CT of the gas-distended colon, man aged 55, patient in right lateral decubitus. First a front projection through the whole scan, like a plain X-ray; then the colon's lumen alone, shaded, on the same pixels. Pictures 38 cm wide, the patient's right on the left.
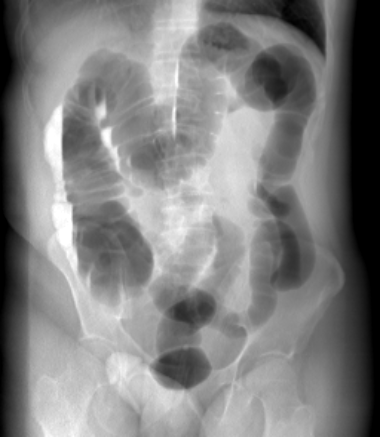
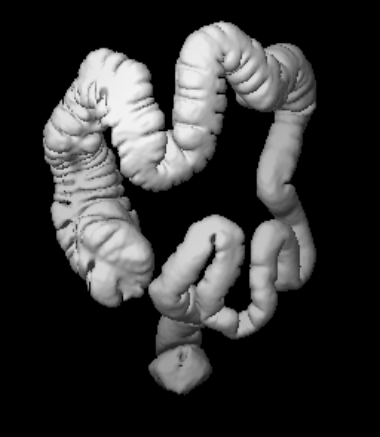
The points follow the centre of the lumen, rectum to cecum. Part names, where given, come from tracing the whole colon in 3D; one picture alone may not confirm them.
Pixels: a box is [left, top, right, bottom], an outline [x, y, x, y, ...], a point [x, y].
Rectum: [176, 385] to [182, 346] to [187, 321] to [195, 319].
Rectosigmoid region: [195, 319] to [192, 305] to [168, 299].
Sigmoid colon: [168, 299] to [178, 274] to [199, 242] to [228, 235] to [222, 273] to [208, 303] to [229, 326] to [258, 313] to [262, 278] to [268, 239] to [285, 246] to [285, 265].
Junction of the sigmoid and descending colon: [285, 265] to [290, 274] to [296, 239] to [291, 220].
Descending colon: [291, 220] to [281, 202] to [270, 174] to [284, 145] to [292, 116] to [292, 85].
Splenic flexure: [292, 85] to [275, 67] to [264, 89].
Transverse colon: [264, 89] to [254, 81] to [232, 52] to [204, 48] to [198, 86] to [196, 124] to [182, 156] to [149, 171] to [136, 140] to [124, 102].
Hepatic flexure: [124, 102] to [101, 81] to [87, 100].
Ascending colon: [87, 100] to [72, 135] to [79, 147] to [91, 178] to [93, 198].
Cecum-ascending junction: [93, 198] to [103, 236].
Cecum: [103, 236] to [116, 264].
The colon measures 164 cm along its middle. Lumen volume: 2,310 mL gas, 80 mL fluid. Most fluid lies in the ascending colon (40 mL). The lumen is widest in the cecum (4.8 cm). The splenic flexure is 15 cm and the hepatic flexure 14 cm above the top of the iliac crests.